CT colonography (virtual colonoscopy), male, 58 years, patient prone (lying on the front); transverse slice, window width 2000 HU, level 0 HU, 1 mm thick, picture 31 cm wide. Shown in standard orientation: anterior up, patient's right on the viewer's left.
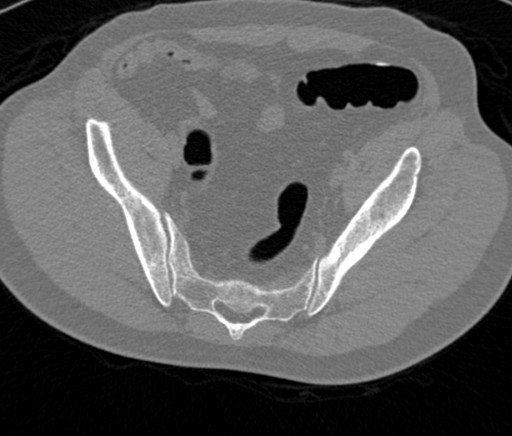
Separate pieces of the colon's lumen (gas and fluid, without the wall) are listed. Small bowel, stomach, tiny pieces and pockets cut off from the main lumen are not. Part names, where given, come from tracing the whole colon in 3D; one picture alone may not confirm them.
Pixels: a box is [left, top, right, bottom], an outline [x, y, x, y, ...], a point [x, y].
Level: about 8 cm below the top of the iliac crests. The open lumen of the colon shows in 3 places.
| Part | Side | Place | Width | Content |
| --- | --- | --- | --- | --- |
| colon | on the patient's right | [185, 131, 210, 163] | 1.5 cm | filled with gas |
| colon | near the midline | outline [292, 184, 304, 186, 306, 197, 291, 238, 286, 245, 270, 257, 257, 258, 253, 256, 252, 251, 255, 246, 275, 234, 282, 227, 279, 218, 279, 200, 283, 192] | 1.6 cm | no fluid |
| colon | on the patient's left | [298, 64, 416, 108] | 2.4 cm | gas-filled, no fluid |
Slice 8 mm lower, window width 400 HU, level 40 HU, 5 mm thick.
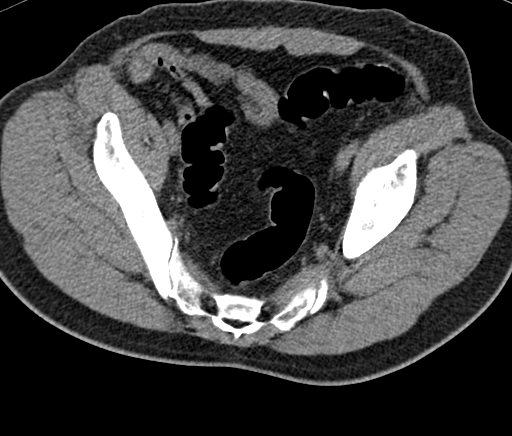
Colon lumen: 3 pieces.
| Part | Side | Place | Width | Content |
| --- | --- | --- | --- | --- |
| colon | on the patient's right | outline [218, 110, 223, 112, 226, 118, 222, 127, 223, 138, 208, 143, 206, 148, 210, 153, 221, 154, 222, 161, 216, 163, 221, 171, 206, 189, 211, 197, 204, 202, 193, 203, 195, 194, 185, 188, 188, 180, 185, 171, 194, 168, 195, 163, 184, 158, 183, 132, 188, 126, 196, 125, 200, 119, 208, 117, 211, 111] | 1.6 cm | gas only |
| colon | near the midline | outline [274, 170, 286, 170, 305, 178, 312, 187, 311, 208, 303, 235, 294, 250, 274, 267, 254, 277, 236, 278, 225, 266, 229, 250, 278, 226, 272, 217, 272, 204, 285, 187, 282, 183, 266, 182, 266, 176] | 2.3 cm | gas-filled, no fluid |
| colon | on the patient's left | outline [369, 67, 386, 69, 396, 81, 394, 89, 383, 95, 375, 92, 360, 99, 350, 94, 344, 102, 335, 104, 332, 92, 323, 87, 320, 96, 326, 102, 326, 107, 319, 113, 312, 116, 300, 114, 294, 119, 282, 113, 281, 107, 284, 102, 291, 102, 289, 92, 299, 78, 320, 69, 340, 78, 348, 70, 362, 74] | 1.9 cm | gas only |
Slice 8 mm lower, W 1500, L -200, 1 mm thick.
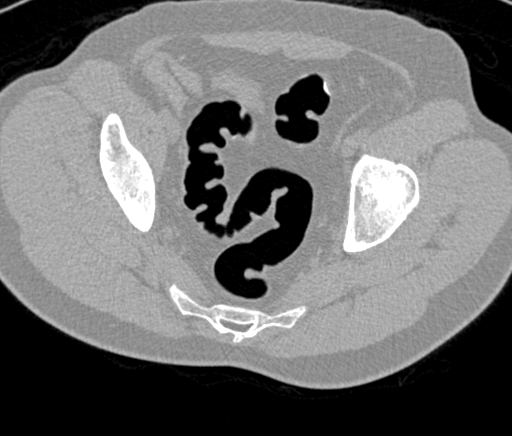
The open lumen of the colon shows in 2 places.
| Part | Side | Place | Width | Content |
| --- | --- | --- | --- | --- |
| colon | across the midline | outline [227, 101, 239, 106, 241, 120, 249, 117, 249, 128, 233, 134, 220, 126, 222, 146, 205, 141, 197, 147, 215, 154, 213, 163, 222, 167, 221, 177, 203, 184, 206, 190, 220, 185, 226, 194, 215, 224, 227, 226, 240, 195, 263, 170, 294, 174, 311, 189, 298, 245, 273, 264, 243, 270, 246, 280, 265, 286, 256, 297, 227, 289, 215, 264, 227, 249, 280, 227, 277, 201, 289, 188, 275, 187, 265, 210, 249, 210, 248, 222, 220, 236, 197, 219, 208, 208, 205, 202, 194, 208, 185, 202, 191, 164, 187, 132, 205, 106] | 2.1 cm | gas only |
| colon | on the patient's left | outline [312, 75, 321, 79, 322, 90, 328, 97, 326, 107, 321, 113, 310, 108, 304, 111, 308, 120, 317, 123, 317, 133, 314, 138, 301, 142, 283, 137, 277, 130, 276, 122, 278, 120, 288, 122, 289, 117, 285, 113, 277, 113, 276, 102, 297, 82] | 1.8 cm | gas, with bright residue at its wall |